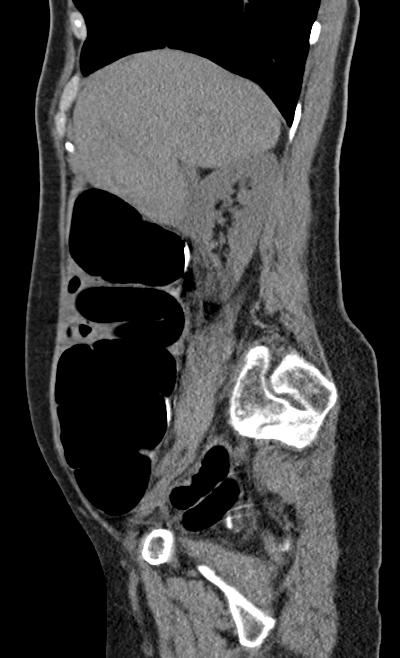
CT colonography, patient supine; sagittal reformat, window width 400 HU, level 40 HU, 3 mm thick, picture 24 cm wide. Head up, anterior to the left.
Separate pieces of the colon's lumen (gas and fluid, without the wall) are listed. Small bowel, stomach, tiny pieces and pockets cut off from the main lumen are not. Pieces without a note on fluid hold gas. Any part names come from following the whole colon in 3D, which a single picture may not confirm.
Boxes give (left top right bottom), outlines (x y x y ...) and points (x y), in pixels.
The plane lies 6 cm right of the midline. The open lumen of the colon shows in 3 places.
Colon at (56 341 174 513): 5.7 cm wide, a trace of fluid. Colon at (71 190 188 284): 4.2 cm wide, under 5% fluid, tagged (500 HU), up to 4 mm deep, fluid at (182 246 188 270). Colon at outline (215 449 221 449 225 454 226 472 218 480 215 480 205 492 198 494 189 505 184 507 174 505 172 496 175 491 177 489 194 488 194 477 202 472 203 462 208 454): 1.4 cm wide.